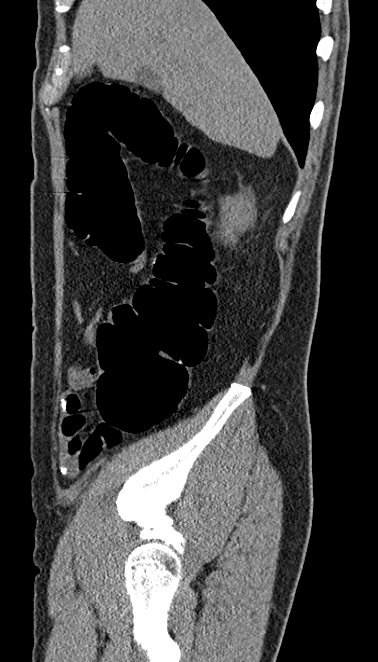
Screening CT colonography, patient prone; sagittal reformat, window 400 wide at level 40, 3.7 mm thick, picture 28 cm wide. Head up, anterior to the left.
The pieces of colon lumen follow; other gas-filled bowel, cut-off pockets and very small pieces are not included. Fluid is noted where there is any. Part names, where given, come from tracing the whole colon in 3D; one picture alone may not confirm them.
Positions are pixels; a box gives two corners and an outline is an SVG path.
The plane lies 10 cm right of the midline. The open lumen of the colon shows in 4 places.
1. Colon: outline M93 84L121 86L129 95L137 96L138 101L147 100L172 133L158 159L148 161L110 128L104 129L117 143V156L131 191L142 240L140 251L132 253L129 260H118L98 244L89 243L91 234L80 236L67 220L68 194H84L71 190L68 184L75 177L68 176V163L77 159L67 149L66 123L72 119L68 111L78 106L73 103L75 96Z; 4.1 cm wide.
2. Colon: outline M176 215L202 224L212 278L203 279L201 287L212 296L213 315L207 327L196 322L205 334V350L193 365L162 347L155 349L158 357L184 369V394L169 414L146 428L128 430L107 421L98 405V383L107 372L99 357V329L119 325L114 319V308L118 306L127 305L139 318L135 295L145 286L158 290L152 280L183 286L181 281L155 274L160 258H175L165 250L167 245L204 250L190 241H167L166 225Z; 5.4 cm wide.
3. Colon: x1=163 y1=142 x2=175 y2=162; 0.5 cm wide.
4. Colon: x1=183 y1=151 x2=201 y2=174; 1.3 cm wide.